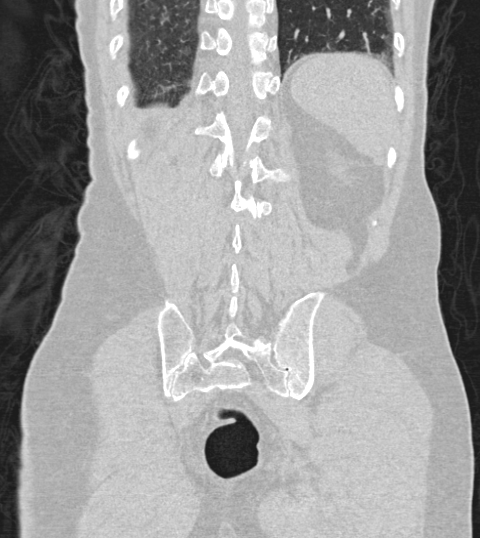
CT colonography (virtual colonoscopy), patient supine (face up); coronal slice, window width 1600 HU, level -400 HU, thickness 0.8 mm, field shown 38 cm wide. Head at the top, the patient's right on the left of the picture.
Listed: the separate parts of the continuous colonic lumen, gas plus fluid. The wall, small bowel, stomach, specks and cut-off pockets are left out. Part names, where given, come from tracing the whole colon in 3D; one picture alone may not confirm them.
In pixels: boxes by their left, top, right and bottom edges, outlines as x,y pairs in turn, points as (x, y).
One piece of colon lumen.
1. Colon, near the midline: (l=205, t=411, r=258, b=478); 3.9 cm wide; gas-filled, no fluid.